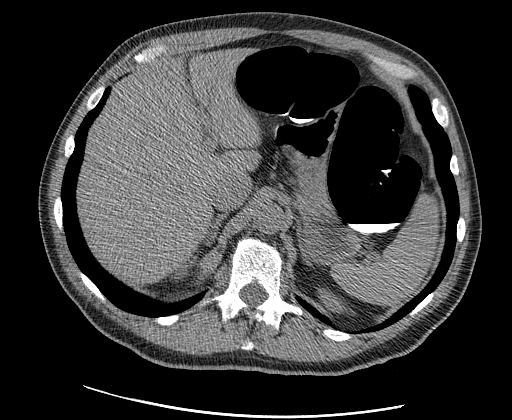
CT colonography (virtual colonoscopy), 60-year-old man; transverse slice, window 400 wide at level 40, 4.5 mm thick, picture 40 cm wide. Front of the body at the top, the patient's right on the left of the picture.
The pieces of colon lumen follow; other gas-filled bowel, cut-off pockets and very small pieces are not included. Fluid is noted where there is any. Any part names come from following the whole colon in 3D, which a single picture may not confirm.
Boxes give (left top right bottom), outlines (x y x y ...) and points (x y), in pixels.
Position: supine (face up), as the fluid layers on the back side.
Level: about 12 cm above the iliac crests. The open lumen of the colon shows in 2 places.
1. Transverse colon, on the patient's left: (238 47 357 122); 4.5 cm wide; a little fluid, tagged (870 HU), up to 5 mm deep, fluid at (291 117 311 122).
2. Descending colon running into the splenic flexure, on the patient's left: (328 88 419 231); 4.3 cm wide; about 5% fluid, tagged bright, near 880 HU, up to 8 mm deep, fluid at (349 222 399 231).
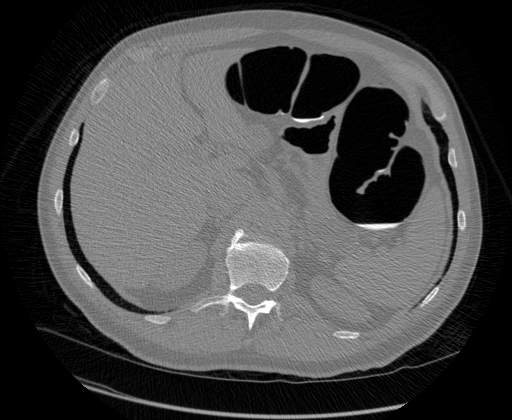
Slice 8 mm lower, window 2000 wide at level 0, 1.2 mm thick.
The open lumen of the colon shows in 4 places.
1. Transverse colon, near the midline: outline (234 64 236 64 239 84 242 89 243 103 240 103 232 97 229 93 226 84 227 73 231 66); 1.1 cm wide.
2. Transverse colon, near the midline: (241 47 305 113); 4.2 cm wide.
3. Transverse colon, on the patient's left: outline (323 54 350 60 358 70 357 82 342 101 320 112 322 118 307 122 295 121 292 111 310 70 311 57); 3.6 cm wide; under 5% fluid, tagged (770 HU), up to 5 mm deep, fluid at (293 117 313 122).
4. Descending colon running into the splenic flexure, on the patient's left: (329 87 424 229); 4.0 cm wide; a little fluid, contrast-tagged, about 800 HU, up to 6 mm deep, fluid at (356 222 399 229).
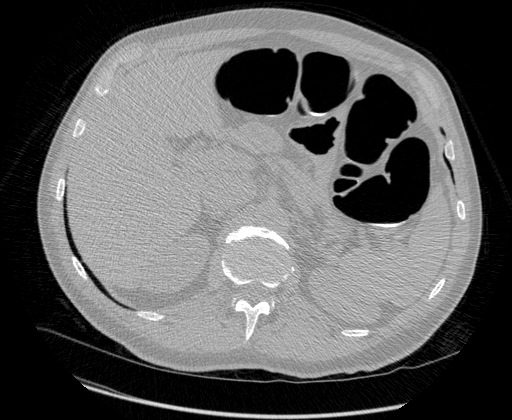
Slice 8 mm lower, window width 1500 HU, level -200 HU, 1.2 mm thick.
Colon lumen: 6 pieces.
1. Transverse colon, near the midline: (216 49 297 113); 4.9 cm wide.
2. Transverse colon, on the patient's left: (301 52 349 116); 3.6 cm wide; under 5% fluid, tagged (560 HU), up to 5 mm deep, fluid at (309 111 326 116).
3. Descending colon near the splenic flexure, on the patient's left: outline (408 138 421 140 428 151 428 189 415 212 397 226 381 227 354 218 335 205 335 196 343 198 375 176 381 175 390 184 391 173 386 171 386 164 395 147); 3.4 cm wide; under 5% fluid, tagged bright, near 550 HU, up to 5 mm deep, fluid at (375 221 402 227).
4. Splenic flexure, on the patient's left: (334 179 356 191); 0.9 cm wide.
5. Splenic flexure, on the patient's left: (341 165 360 176); 0.9 cm wide.
6. Splenic flexure running into the transverse colon, on the patient's left: outline (374 75 389 78 411 98 415 118 406 120 407 126 398 136 385 137 386 145 378 157 364 163 347 155 346 127 352 106 365 98 364 85); 3.8 cm wide.